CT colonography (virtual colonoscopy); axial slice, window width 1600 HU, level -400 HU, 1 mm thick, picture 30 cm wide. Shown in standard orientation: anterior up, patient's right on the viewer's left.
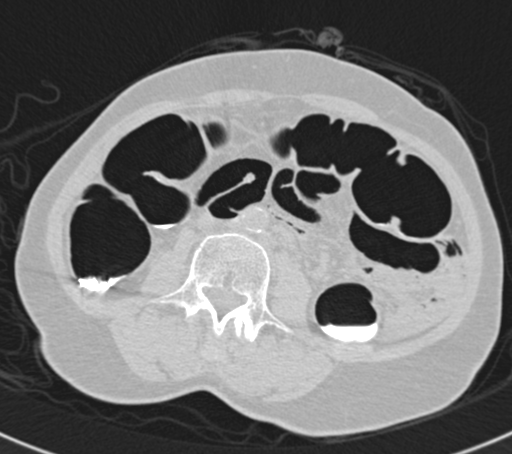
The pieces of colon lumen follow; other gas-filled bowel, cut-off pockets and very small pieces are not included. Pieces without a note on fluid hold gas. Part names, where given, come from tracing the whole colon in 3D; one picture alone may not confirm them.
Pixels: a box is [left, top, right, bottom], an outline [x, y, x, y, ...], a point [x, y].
The fluid lies against the posterior wall of the bowel, so the patient is supine (lying on the back).
Height: about 6 cm above the iliac crests. The open lumen of the colon shows in 5 places.
| Part | Side | Place | Width | Content |
| --- | --- | --- | --- | --- |
| right colic (hepatic) flexure running into the ascending colon | on the patient's right | [71, 185, 149, 291] | 4.4 cm | fluid fills about 10%, tagged bright, near 1180 HU, up to 11 mm deep, fluid at [79, 274, 123, 291] |
| transverse colon | on the patient's right | outline [165, 115, 175, 115, 189, 127, 191, 123, 196, 127, 204, 156, 182, 178, 168, 177, 155, 169, 141, 173, 174, 188, 187, 199, 186, 210, 174, 225, 159, 228, 147, 220, 131, 194, 106, 180, 103, 169, 109, 154, 123, 138] | 3.3 cm | a little fluid, tagged bright, near 680 HU, up to 4 mm deep, fluid at [155, 223, 174, 228] |
| transverse colon | near the midline | [206, 125, 221, 144] | 0.8 cm | gas |
| transverse colon | on the patient's left | outline [312, 115, 326, 116, 330, 125, 341, 120, 344, 133, 351, 123, 382, 130, 395, 141, 385, 154, 398, 151, 395, 162, 400, 166, 407, 163, 408, 155, 421, 160, 448, 194, 450, 213, 446, 224, 432, 235, 414, 236, 401, 230, 402, 221, 394, 214, 385, 222, 374, 221, 358, 205, 353, 193, 360, 167, 341, 173, 332, 162, 327, 167, 300, 164, 292, 145, 281, 154, 275, 145, 280, 135] | 3.4 cm | gas |
| descending colon | on the patient's left | [316, 284, 376, 341] | 3.1 cm | fluid fills about 30%, contrast-tagged, about 1010 HU, up to 12 mm deep, fluid at [322, 322, 376, 341] |